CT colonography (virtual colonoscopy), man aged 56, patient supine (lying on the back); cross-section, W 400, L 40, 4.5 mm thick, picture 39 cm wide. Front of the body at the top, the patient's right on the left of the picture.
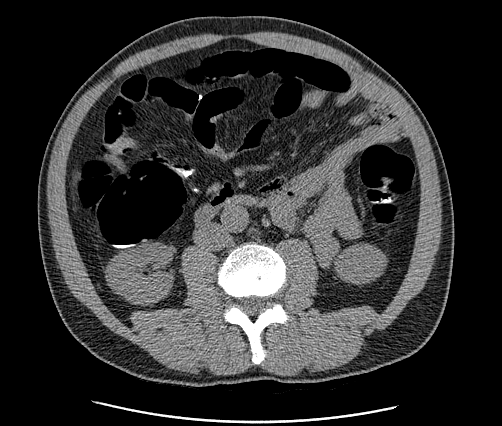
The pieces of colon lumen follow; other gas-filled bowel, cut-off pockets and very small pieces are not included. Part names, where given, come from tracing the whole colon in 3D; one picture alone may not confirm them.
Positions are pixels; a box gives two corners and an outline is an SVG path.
Level: about 4 cm above the iliac crests. The open lumen of the colon shows in 5 places.
1. Ascending colon, on the patient's right: outline M104 177H107L109 179L102 193L92 203H85L81 194L82 182L100 179Z; 1.6 cm wide; filled with gas.
2. Ascending colon, on the patient's right: x1=85 y1=166 x2=107 y2=175; 0.7 cm wide; filled with gas.
3. Ascending colon, on the patient's right: outline M144 163L160 166L177 177L185 193L184 199L178 196L181 211L155 236L142 235L134 242H111L101 228L99 207L118 179H124L119 200L129 193L130 179L144 188L151 187L155 181L145 179L153 169L140 175L134 173L135 168Z; 3.8 cm wide; gas, with bright residue at its wall.
4. Descending colon, on the patient's left: outline M376 146L387 148L395 155L410 161L413 169L407 178L408 181L405 187H399L397 184L405 181L402 177L382 173L373 174L378 183L377 185L365 183L362 175V159L367 150Z; 2.1 cm wide; no fluid.
5. Descending colon, on the patient's left: x1=376 y1=206 x2=391 y2=219; 0.9 cm wide; filled with gas.